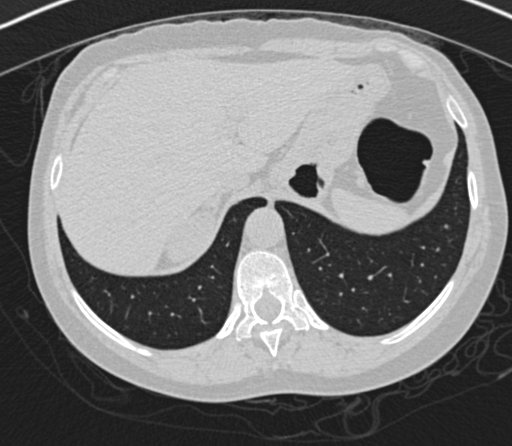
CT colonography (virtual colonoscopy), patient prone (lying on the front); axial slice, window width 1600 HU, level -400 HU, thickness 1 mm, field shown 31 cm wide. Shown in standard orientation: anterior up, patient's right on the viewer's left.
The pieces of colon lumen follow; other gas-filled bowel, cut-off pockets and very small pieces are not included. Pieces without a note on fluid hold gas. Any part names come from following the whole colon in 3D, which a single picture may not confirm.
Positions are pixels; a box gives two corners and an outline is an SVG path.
The slice lies about 15 cm above the iliac crests. The open lumen of the colon shows in one place.
Splenic flexure, on the patient's left, at x1=358 y1=119 x2=431 y2=201: 3.7 cm wide.